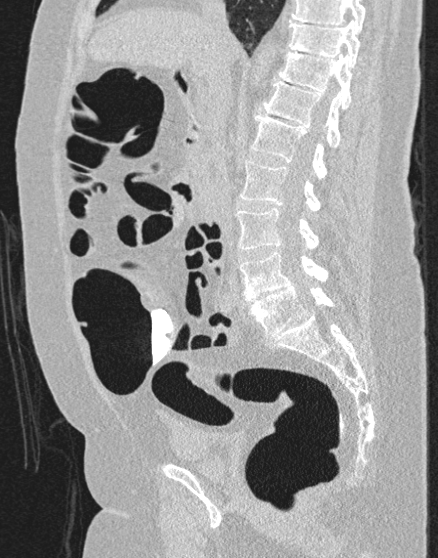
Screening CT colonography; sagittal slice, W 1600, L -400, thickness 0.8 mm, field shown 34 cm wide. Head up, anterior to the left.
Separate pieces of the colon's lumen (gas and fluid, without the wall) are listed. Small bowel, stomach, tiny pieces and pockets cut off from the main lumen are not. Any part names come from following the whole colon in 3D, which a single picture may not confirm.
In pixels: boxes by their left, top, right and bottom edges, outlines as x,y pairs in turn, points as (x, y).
Position: supine (face up), as the fluid layers on the posterior side.
The plane lies in the midline. The open lumen of the colon shows in 6 places.
| Part | Place | Width | Content |
| --- | --- | --- | --- |
| transverse colon | (l=67, t=135, r=107, b=167) | 1.9 cm | filled with gas |
| right colic (hepatic) flexure | outline (114,69,128,70,137,81,144,77,162,93,161,117,154,140,140,156,126,155,121,150,141,134,134,133,139,124,129,128,117,142,96,138,73,126,75,117,99,122,96,113,77,92,77,86,95,82) | 4.2 cm | filled with gas |
| cecum | outline (92,269,107,270,124,278,135,288,146,310,165,311,172,324,169,349,150,364,142,381,127,393,115,393,99,378,90,343,81,328,88,323,79,320,74,311,74,285) | 5.6 cm | 10% of it is fluid, tagged bright, near 2090 HU, up to 20 mm deep, fluid at (l=147, t=309, r=172, b=363) |
| sigmoid colon | outline (170,362,183,363,187,368,185,377,193,386,227,406,232,413,229,421,225,424,208,424,184,415,161,401,152,389,152,380,156,372) | 2.8 cm | filled with gas |
| upper rectum or lowest sigmoid colon | (l=220, t=375, r=229, b=390) | 0.7 cm | filled with gas |
| rectum near the sigmoid colon | outline (252,369,285,371,316,379,329,389,337,407,338,441,328,449,337,472,328,481,298,488,287,508,279,508,255,495,246,478,246,464,252,449,276,431,278,418,295,401,284,388,272,401,237,396,233,391,235,375) | 5.0 cm | gas, with bright residue at its wall |